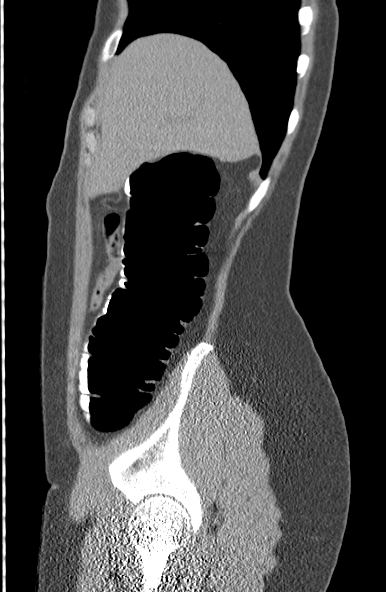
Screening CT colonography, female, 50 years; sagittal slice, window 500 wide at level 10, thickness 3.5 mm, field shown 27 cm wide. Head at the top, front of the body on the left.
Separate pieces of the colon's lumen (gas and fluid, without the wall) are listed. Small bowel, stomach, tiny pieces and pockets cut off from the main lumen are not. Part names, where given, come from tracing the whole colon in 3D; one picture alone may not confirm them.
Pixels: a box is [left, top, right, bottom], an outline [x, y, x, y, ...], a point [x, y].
The fluid lies against the front wall of the bowel, so the patient is prone (face down).
The plane lies 9 cm right of the midline. The open lumen of the colon shows in one place.
Stretch from the hepatic flexure to the cecum at outline [173, 155, 207, 158, 218, 177, 215, 193, 206, 195, 213, 202, 210, 217, 191, 223, 206, 228, 205, 241, 192, 245, 198, 251, 184, 254, 206, 259, 205, 274, 191, 276, 203, 283, 199, 306, 189, 320, 177, 319, 181, 331, 171, 332, 175, 344, 163, 346, 167, 356, 156, 358, 163, 365, 158, 378, 142, 380, 153, 387, 133, 387, 148, 396, 146, 402, 124, 424, 99, 427, 81, 397, 107, 396, 81, 392, 84, 346, 91, 337, 100, 340, 91, 333, 106, 315, 109, 295, 132, 290, 119, 284, 120, 258, 127, 258, 121, 245, 132, 199, 139, 196, 131, 193, 131, 176]: 4.8 cm wide, fluid fills about 5%, contrast-tagged, about 720 HU, up to 8 mm deep, fluid at [120, 244, 125, 254], [119, 258, 130, 285], [103, 302, 109, 314], [80, 342, 91, 393] and [81, 397, 91, 411].